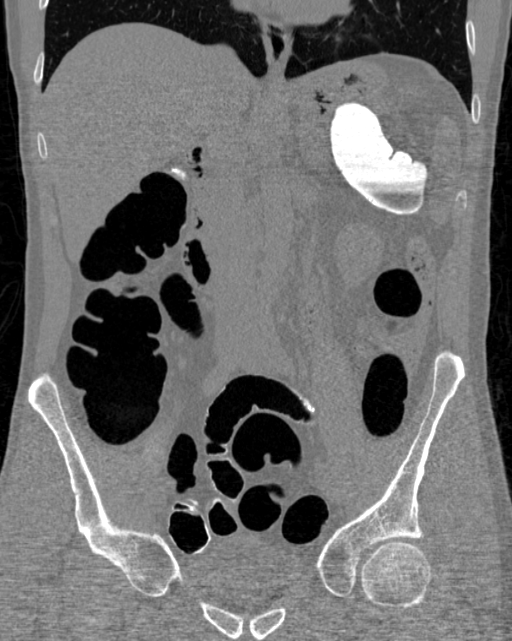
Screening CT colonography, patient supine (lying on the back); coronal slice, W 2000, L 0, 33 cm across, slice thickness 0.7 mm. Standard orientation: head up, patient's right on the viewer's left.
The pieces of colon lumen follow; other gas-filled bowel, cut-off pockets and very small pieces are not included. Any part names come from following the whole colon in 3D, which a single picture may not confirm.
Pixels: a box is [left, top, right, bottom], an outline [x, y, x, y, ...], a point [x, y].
8 separate pieces of colon lumen.
1. Stretch from the ascending colon to the cecum, on the patient's right: [67, 289, 166, 443]; 4.9 cm wide; no fluid.
2. Ascending colon near the right colic (hepatic) flexure, on the patient's right: outline [152, 173, 170, 176, 184, 191, 184, 220, 176, 242, 163, 242, 162, 253, 155, 258, 136, 244, 134, 251, 145, 262, 139, 271, 118, 269, 102, 280, 86, 277, 81, 260, 93, 234, 106, 226, 108, 214, 128, 195, 142, 193, 141, 181]; 3.5 cm wide; gas only.
3. Sigmoid colon, near the midline: [232, 413, 299, 470]; 2.5 cm wide; gas-filled, no fluid.
4. Sigmoid colon, near the midline: [239, 485, 281, 530]; 2.4 cm wide; gas-filled, no fluid.
5. Sigmoid colon, on the patient's left: [282, 495, 327, 543]; 2.4 cm wide; gas only.
6. Descending colon, on the patient's left: outline [343, 103, 360, 104, 365, 112, 374, 114, 392, 151, 408, 154, 425, 168, 422, 204, 415, 212, 384, 209, 345, 178, 335, 162, 330, 137, 335, 109]; 3.8 cm wide; fluid-filled, almost no gas, tagged bright, near 1070 HU.
7. Junction of the sigmoid and descending colon, on the patient's left: [362, 354, 406, 435]; 2.7 cm wide; gas-filled, no fluid.
8. Descending colon, on the patient's left: [374, 270, 420, 315]; 2.8 cm wide; filled with gas.